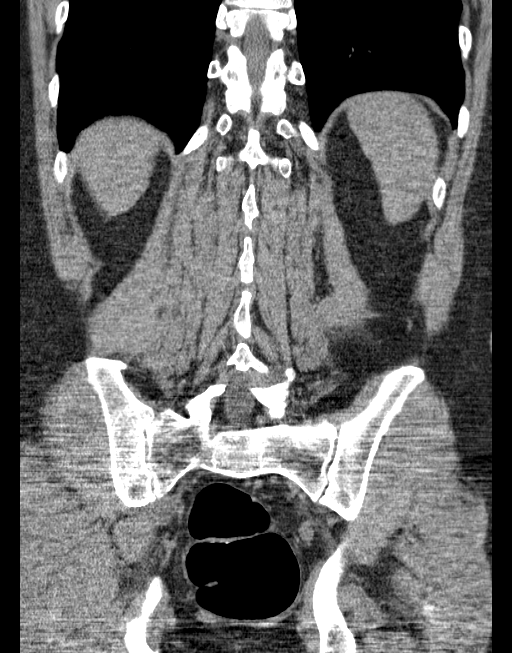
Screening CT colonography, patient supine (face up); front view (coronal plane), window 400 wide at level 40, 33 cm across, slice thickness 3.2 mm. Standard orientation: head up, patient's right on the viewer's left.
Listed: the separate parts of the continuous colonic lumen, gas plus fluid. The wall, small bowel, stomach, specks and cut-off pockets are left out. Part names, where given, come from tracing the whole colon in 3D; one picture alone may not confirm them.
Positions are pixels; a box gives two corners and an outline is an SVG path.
2 separate pieces of colon lumen.
| Part | Side | Place | Width | Content |
| --- | --- | --- | --- | --- |
| rectum | near the midline | x1=187 y1=534 x2=298 y2=617 | 5.0 cm | gas-filled, no fluid |
| upper rectum or lowest sigmoid colon | near the midline | x1=190 y1=486 x2=267 y2=537 | 3.2 cm | gas-filled, no fluid |